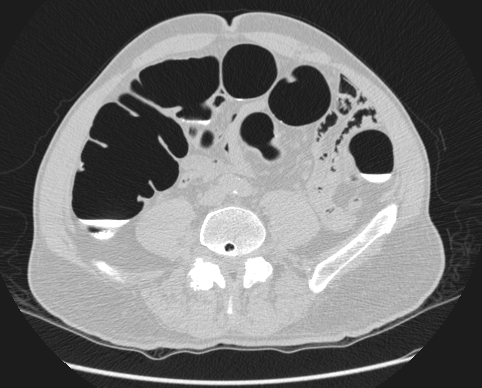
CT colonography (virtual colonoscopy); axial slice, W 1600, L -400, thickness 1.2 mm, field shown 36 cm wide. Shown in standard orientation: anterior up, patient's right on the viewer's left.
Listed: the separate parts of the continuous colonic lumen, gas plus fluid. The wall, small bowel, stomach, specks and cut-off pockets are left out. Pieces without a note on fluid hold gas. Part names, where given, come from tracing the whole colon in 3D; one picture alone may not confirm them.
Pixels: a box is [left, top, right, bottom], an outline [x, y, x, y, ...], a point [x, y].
Position: supine (face up), as the fluid layers on the posterior side.
Level: about 1 cm below the iliac crests. The open lumen of the colon shows in 8 places.
Ascending colon near the cecum, on the patient's right, at outline [126, 94, 174, 121, 181, 129, 187, 150, 183, 156, 176, 156, 158, 134, 158, 142, 177, 163, 173, 183, 159, 190, 148, 179, 152, 195, 138, 194, 140, 210, 120, 225, 88, 224, 81, 221, 72, 206, 76, 173, 85, 170, 81, 155, 88, 141, 108, 147, 90, 135, 95, 117, 104, 105, 115, 103, 133, 117, 140, 115, 120, 101]: 4.7 cm wide, a little fluid, contrast-tagged, about 1030 HU, up to 7 mm deep, fluid at [81, 218, 128, 226]. Ascending colon, on the patient's right, at [91, 229, 111, 238]: 0.6 cm wide, filled with fluid, tagged bright, near 760 HU. Transverse colon, on the patient's right, at outline [205, 57, 213, 57, 218, 63, 217, 87, 200, 104, 210, 111, 210, 121, 206, 124, 186, 122, 183, 115, 177, 115, 183, 109, 181, 105, 161, 106, 132, 89, 133, 81, 142, 84, 140, 72, 150, 66, 169, 60]: 3.5 cm wide, a little fluid, tagged bright, near 280 HU, up to 5 mm deep, fluid at [184, 118, 210, 124]. Upper cecum or lowest ascending colon, near the midline, at [202, 132, 212, 145]: 0.7 cm wide. Sigmoid colon, near the midline, at [223, 44, 276, 97]: 3.8 cm wide. Sigmoid colon, near the midline, at outline [254, 113, 265, 114, 272, 123, 273, 136, 267, 144, 277, 152, 274, 157, 265, 157, 256, 146, 249, 144, 241, 134, 242, 123, 249, 115]: 2.3 cm wide. Sigmoid colon, on the patient's left, at [269, 66, 329, 125]: 3.2 cm wide. Sigmoid-descending junction, on the patient's left, at [350, 130, 392, 181]: 2.9 cm wide, about 10% fluid, contrast-tagged, about 1160 HU, up to 7 mm deep, fluid at [362, 172, 390, 181].